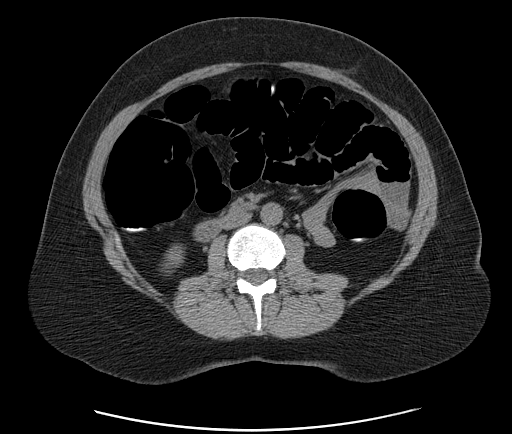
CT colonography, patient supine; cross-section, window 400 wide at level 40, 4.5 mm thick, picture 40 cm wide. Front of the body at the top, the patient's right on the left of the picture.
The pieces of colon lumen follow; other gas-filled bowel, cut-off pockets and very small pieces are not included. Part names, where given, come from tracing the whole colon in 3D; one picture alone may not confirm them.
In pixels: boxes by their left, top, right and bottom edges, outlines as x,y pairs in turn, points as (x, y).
Height: about 7 cm above the iliac crests. Colon lumen: 3 pieces.
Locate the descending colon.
On the patient's left, (l=333, t=191, r=384, b=236), 3.0 cm wide, filled with gas.
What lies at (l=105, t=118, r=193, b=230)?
Stretch from the ascending colon to the cecum, 4.7 cm wide, under 5% fluid, up to 4 mm deep, fluid at (l=135, t=226, r=144, b=230).
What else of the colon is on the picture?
Transverse colon, near the midline, (l=237, t=85, r=258, b=107), 1.4 cm wide, filled with gas.
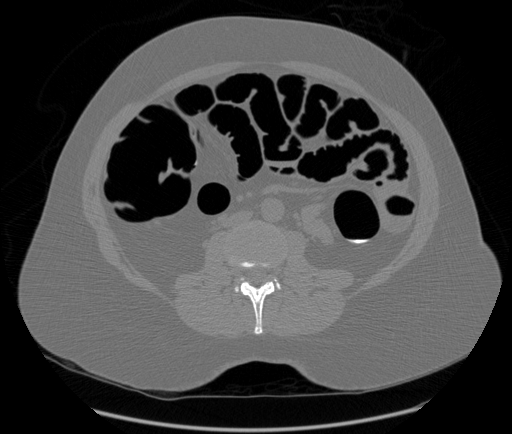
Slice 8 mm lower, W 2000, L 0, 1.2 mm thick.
The open lumen of the colon shows in 2 places.
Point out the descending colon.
On the patient's left, (l=334, t=191, r=378, b=238), 3.2 cm wide, gas-filled; some tagged residue lies along the wall.
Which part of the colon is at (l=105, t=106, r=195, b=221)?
Cecum near the ascending colon, 4.0 cm wide, filled with gas.
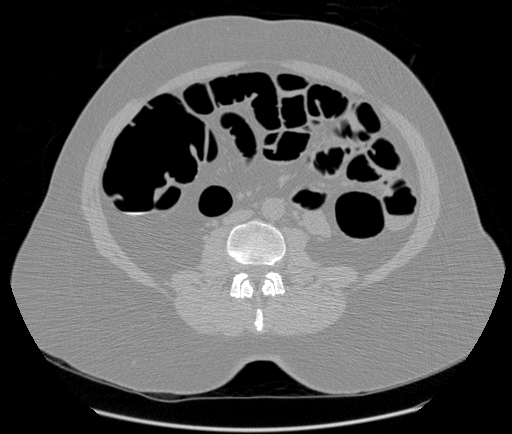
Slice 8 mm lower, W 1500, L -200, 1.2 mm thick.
3 separate pieces of colon lumen.
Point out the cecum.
Cecum near the ascending colon, on the patient's right, outline (163,94,178,99,177,103,188,114,203,123,202,159,191,142,188,149,196,163,193,178,181,182,167,170,163,173,165,183,154,188,152,202,155,205,174,187,179,189,179,195,169,207,122,210,115,202,122,201,123,196,118,192,108,194,103,186,108,160,125,127,135,126,133,119,143,107,153,109,148,102), 4.6 cm wide, gas-filled; some tagged residue lies along the wall; on the patient's right, (l=207, t=132, r=216, b=160), 0.7 cm wide, filled with gas.
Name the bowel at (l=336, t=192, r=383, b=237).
Descending colon, 3.5 cm wide, gas-filled, no fluid.